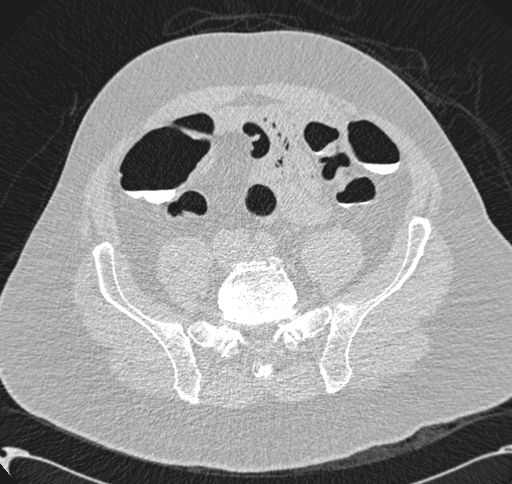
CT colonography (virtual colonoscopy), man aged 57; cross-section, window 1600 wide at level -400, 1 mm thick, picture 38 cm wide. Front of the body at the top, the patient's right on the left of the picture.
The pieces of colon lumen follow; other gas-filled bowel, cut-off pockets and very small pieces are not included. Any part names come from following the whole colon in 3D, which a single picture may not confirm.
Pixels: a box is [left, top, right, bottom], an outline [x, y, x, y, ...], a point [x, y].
The fluid lies against the back wall of the bowel, so the patient is supine.
Height: about 4 cm below the iliac crests. 6 separate pieces of colon lumen.
1. Colonic loop, on the patient's right: outline [164, 127, 175, 128, 193, 140, 205, 140, 209, 147, 185, 180, 174, 186, 169, 199, 154, 202, 143, 196, 134, 197, 121, 184, 121, 165, 145, 135]; 4.4 cm wide; about 10% fluid, tagged bright, near 1030 HU, up to 11 mm deep, fluid at [126, 188, 174, 202].
2. Colonic loop, on the patient's right: [174, 114, 212, 132]; 1.3 cm wide; no fluid.
3. Colonic loop, on the patient's left: outline [311, 122, 319, 123, 332, 129, 335, 129, 338, 133, 337, 137, 329, 141, 318, 150, 312, 149, 305, 138, 304, 132, 307, 125]; 1.8 cm wide; gas-filled, no fluid.
4. Colonic loop, on the patient's left: outline [341, 153, 345, 155, 348, 159, 348, 165, 338, 165, 334, 171, 333, 176, 331, 178, 326, 178, 322, 172, 327, 162, 321, 161, 322, 158, 327, 157, 333, 159, 335, 156]; 0.9 cm wide; gas only.
5. Colonic loop, on the patient's left: [337, 177, 374, 206]; 1.9 cm wide; fluid fills about 5%, tagged (800 HU), up to 4 mm deep, fluid at [340, 202, 350, 206].
6. Colonic loop, on the patient's left: [348, 120, 398, 173]; 2.7 cm wide; about 15% fluid, tagged (1140 HU), up to 10 mm deep, fluid at [363, 161, 398, 173].
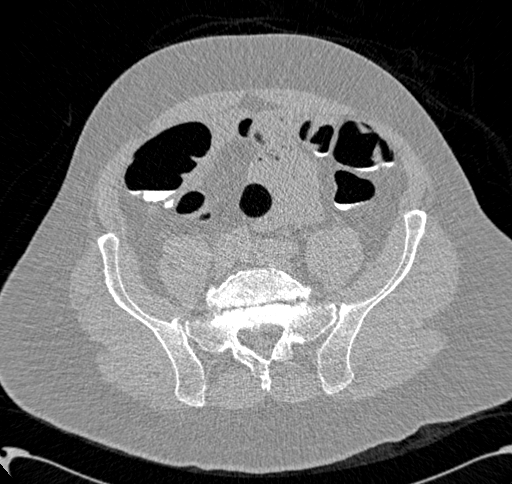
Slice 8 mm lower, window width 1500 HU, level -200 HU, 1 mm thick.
Colon lumen: 5 pieces.
1. Colonic loop, on the patient's right: outline [192, 122, 206, 127, 210, 134, 209, 147, 201, 156, 188, 156, 195, 165, 178, 175, 181, 181, 169, 196, 169, 206, 162, 199, 152, 201, 141, 194, 131, 193, 125, 175, 135, 153, 162, 132]; 3.6 cm wide; fluid fills about 10%, tagged bright, near 1020 HU, fluid at [129, 189, 175, 207].
2. Colonic loop, on the patient's left: [300, 122, 309, 139]; 0.4 cm wide; filled with gas.
3. Colonic loop, on the patient's left: outline [325, 126, 330, 126, 332, 128, 332, 133, 328, 142, 327, 150, 320, 151, 320, 147, 323, 143, 322, 142, 320, 144, 316, 142, 311, 142, 311, 139, 314, 135, 317, 134, 321, 127]; 1.0 cm wide; gas-filled; some tagged residue lies along the wall.
4. Colonic loop, on the patient's left: outline [349, 121, 354, 123, 361, 134, 374, 133, 385, 142, 389, 153, 392, 153, 392, 165, 384, 165, 364, 171, 358, 170, 356, 166, 344, 164, 335, 158, 334, 150, 339, 131]; 2.7 cm wide; about 10% fluid, contrast-tagged, about 650 HU, fluid at [358, 161, 392, 171].
5. Colonic loop, on the patient's left: [335, 170, 373, 209]; 2.2 cm wide; fluid fills about 10%, tagged bright, near 1040 HU, up to 6 mm deep, fluid at [335, 202, 361, 209].
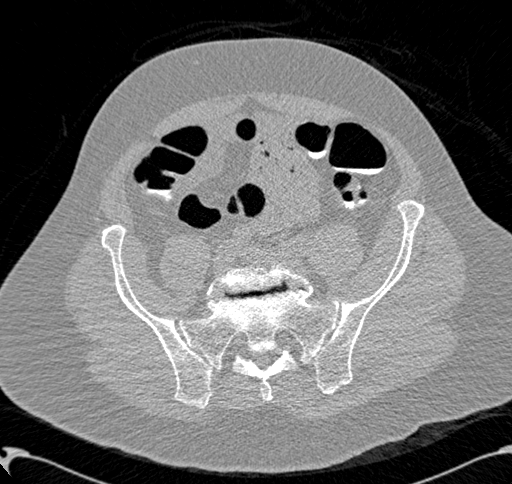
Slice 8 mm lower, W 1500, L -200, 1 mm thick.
The open lumen of the colon shows in 6 places.
1. Colonic loop, on the patient's right: outline [156, 147, 165, 148, 193, 160, 192, 166, 184, 173, 166, 168, 159, 169, 162, 176, 173, 179, 168, 184, 170, 191, 168, 199, 159, 194, 147, 192, 149, 180, 145, 178, 138, 181, 134, 174, 143, 159, 149, 158]; 1.6 cm wide; about 10% fluid, tagged (580 HU), up to 10 mm deep, fluid at [146, 187, 170, 199].
2. Colonic loop, on the patient's right: [162, 127, 206, 155]; 1.9 cm wide; no fluid.
3. Colonic loop, on the patient's left: [296, 123, 329, 151]; 1.8 cm wide; gas, with bright residue at its wall.
4. Colonic loop, on the patient's left: [330, 123, 385, 173]; 3.3 cm wide; about 10% fluid, tagged (990 HU), up to 5 mm deep, fluid at [342, 167, 381, 173].
5. Colonic loop, on the patient's left: [334, 173, 350, 188]; 0.9 cm wide; no fluid.
6. Colonic loop, on the patient's left: [343, 192, 365, 208]; 0.8 cm wide; fluid fills about 60%, tagged bright, near 720 HU, up to 8 mm deep, fluid at [343, 198, 364, 208].